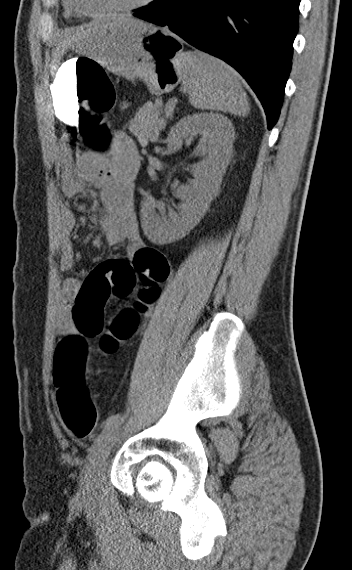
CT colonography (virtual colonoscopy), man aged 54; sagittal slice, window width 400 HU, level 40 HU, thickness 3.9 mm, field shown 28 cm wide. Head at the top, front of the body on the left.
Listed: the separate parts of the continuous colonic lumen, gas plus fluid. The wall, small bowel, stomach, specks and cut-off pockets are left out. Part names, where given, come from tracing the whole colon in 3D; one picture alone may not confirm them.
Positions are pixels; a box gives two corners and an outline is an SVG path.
Patient prone (face down): fluid settles along the anterior wall.
The plane lies 5 cm left of the midline. Colon lumen: 6 pieces.
Colonic loop at outline M75 58L95 62L111 85L113 101L104 110L96 107L93 99L88 95L77 100L53 99L50 86L54 83L63 63Z: 3.1 cm wide, 40% of it is fluid, tagged bright, near 780 HU, up to 24 mm deep, fluid at x1=50 y1=59 x2=80 y2=100. Colonic loop at x1=54 y1=337 x2=85 y2=385: 2.3 cm wide, filled with gas. Colonic loop at outline M56 106H78V111L84 115L86 122H97L94 127L96 129H101L104 134V139L96 142L92 140V138L82 129L81 126H74L65 123L56 115Z: 1.5 cm wide, 55% of it is fluid, contrast-tagged, about 750 HU, up to 20 mm deep, fluid at x1=55 y1=106 x2=80 y2=126. Colonic loop at x1=57 y1=388 x2=94 y2=435: 2.4 cm wide, no fluid. Colonic loop at x1=103 y1=338 x2=114 y2=349: 0.8 cm wide, no fluid. Colonic loop at outline M129 313L136 317L133 323V330L126 337L120 338L113 333V328L119 319L125 318Z: 1.4 cm wide, filled with gas.